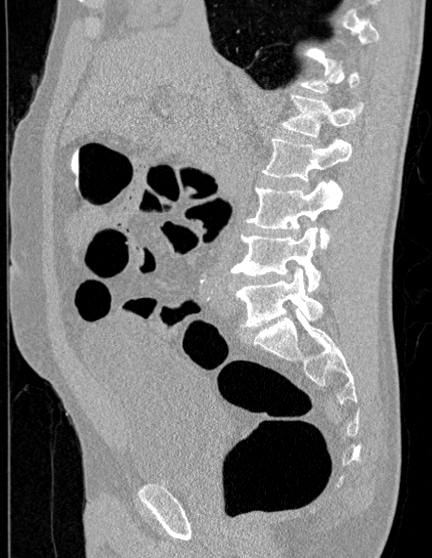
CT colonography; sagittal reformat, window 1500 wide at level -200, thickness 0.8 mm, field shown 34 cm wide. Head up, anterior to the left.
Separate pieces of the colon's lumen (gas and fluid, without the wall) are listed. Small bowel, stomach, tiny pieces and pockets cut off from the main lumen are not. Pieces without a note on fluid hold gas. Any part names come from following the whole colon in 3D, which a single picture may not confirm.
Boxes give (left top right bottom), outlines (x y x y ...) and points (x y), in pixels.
Patient prone: fluid settles along the anterior wall.
The plane lies 2 cm right of the midline. Colon lumen: 6 pieces.
1. Transverse colon: (71 143 131 204); 4.0 cm wide; about 10% fluid, tagged bright, near 660 HU, up to 7 mm deep, fluid at (71 151 79 187).
2. Sigmoid colon: (75 281 110 320); 2.6 cm wide.
3. Sigmoid colon: (85 229 127 276); 3.2 cm wide.
4. Sigmoid colon: (183 320 227 369); 2.8 cm wide.
5. Sigmoid colon near the rectum: (218 360 310 416); 3.6 cm wide.
6. Rectum: (223 421 330 516); 6.8 cm wide.